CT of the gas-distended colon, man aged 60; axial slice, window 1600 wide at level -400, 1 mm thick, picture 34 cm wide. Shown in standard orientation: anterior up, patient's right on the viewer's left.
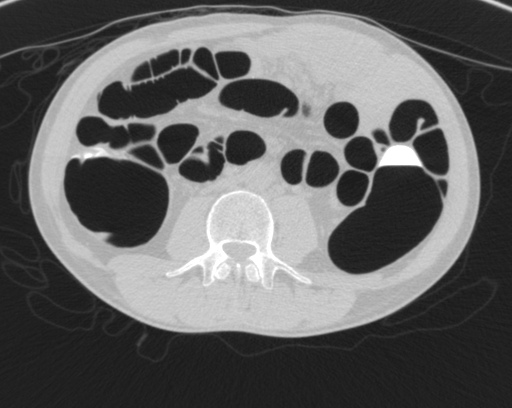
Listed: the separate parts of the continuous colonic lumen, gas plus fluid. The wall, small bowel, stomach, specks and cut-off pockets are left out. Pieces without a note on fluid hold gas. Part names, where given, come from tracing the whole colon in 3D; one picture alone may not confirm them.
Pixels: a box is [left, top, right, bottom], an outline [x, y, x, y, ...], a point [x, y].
The fluid lies against the anterior wall of the bowel, so the patient is prone (face down).
Height: about 5 cm above the top of the iliac crests. The open lumen of the colon shows in 3 places.
| Part | Side | Place | Width | Content |
| --- | --- | --- | --- | --- |
| ascending colon | on the patient's right | [65, 158, 167, 246] | 4.9 cm | gas, with bright residue at its wall |
| cecum-ascending junction | on the patient's right | outline [144, 146, 148, 146, 154, 150, 161, 162, 161, 167, 155, 166, 143, 160, 133, 152, 135, 149] | 1.0 cm | gas |
| descending colon | on the patient's left | outline [396, 145, 410, 148, 422, 171, 435, 183, 441, 203, 439, 214, 422, 239, 394, 260, 365, 272, 347, 271, 331, 258, 330, 237, 350, 214, 366, 205, 380, 162, 386, 151] | 4.7 cm | 10% of it is fluid, tagged (900 HU), up to 15 mm deep, fluid at [380, 145, 420, 167] |